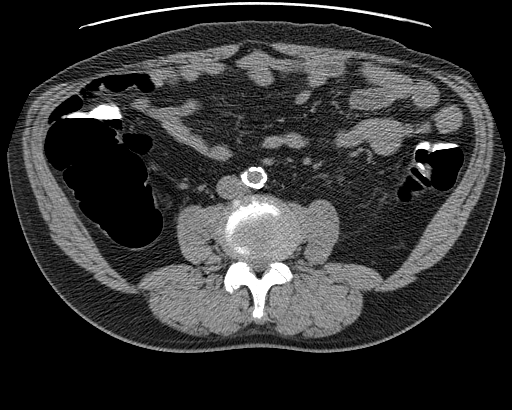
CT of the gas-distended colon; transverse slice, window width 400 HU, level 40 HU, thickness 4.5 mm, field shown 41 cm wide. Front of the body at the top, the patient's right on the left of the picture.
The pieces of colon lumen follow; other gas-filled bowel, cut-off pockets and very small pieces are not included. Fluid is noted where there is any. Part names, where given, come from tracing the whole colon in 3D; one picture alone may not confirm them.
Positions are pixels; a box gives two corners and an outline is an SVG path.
The fluid lies against the front wall of the bowel, so the patient is prone (face down).
Height: about 4 cm above the iliac crests. 3 separate pieces of colon lumen.
Ascending colon near the cecum, on the patient's right, at outline M101 105L103 118L98 123L114 134L116 146H123L140 160L145 170L141 184L150 190L149 208L160 216L159 232L142 245L116 240L85 212L81 206L85 201L76 196V189L64 176L76 164L74 159L59 168L47 155V139L55 124L73 114H88Z: 5.3 cm wide, under 5% fluid, tagged bright, near 700 HU, fluid at x1=68 y1=105 x2=103 y2=122. Cecum near the ascending colon, on the patient's right, at x1=105 y1=106 x2=117 y2=119: 1.0 cm wide, fluid-filled, almost no gas, contrast-tagged, about 950 HU. Descending colon, on the patient's left, at outline M422 143H427L431 148L438 144H453L456 145L461 153V163L457 168L453 182L448 187L439 188L435 185L434 182L438 169L429 161L430 152L428 150L425 149L422 157L417 159L418 146Z: 2.3 cm wide, 20% of it is fluid, contrast-tagged, about 580 HU, up to 10 mm deep, fluid at x1=418 y1=143 x2=456 y2=154.
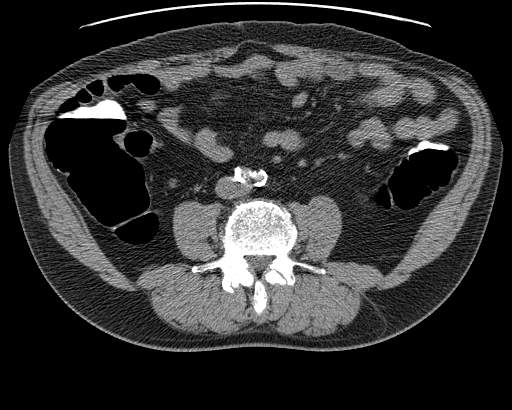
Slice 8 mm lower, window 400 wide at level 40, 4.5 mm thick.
The open lumen of the colon shows in 3 places.
Ascending colon near the cecum, on the patient's right, at outline M105 100L114 101L122 111V128L111 134L110 140L140 167L148 201L141 211L111 224L99 220L83 202L69 182L72 170L61 169L54 162L46 138L48 129L61 116L95 107Z: 5.2 cm wide, 10% of it is fluid, contrast-tagged, about 840 HU, up to 18 mm deep, fluid at x1=61 y1=100 x2=124 y2=121. Ascending colon, on the patient's right, at outline M149 214L154 216L156 224L154 232L149 238L139 242H135L124 239L117 232L120 228Z: 1.8 cm wide. Descending colon, on the patient's left, at outline M423 142L447 147L454 165L443 174L447 181L443 184L437 176L430 174L428 176L436 185L435 189L424 182L428 193L419 197L412 206L403 207L395 201L391 181L401 166L411 161L410 151Z: 2.6 cm wide, 10% of it is fluid, contrast-tagged, about 630 HU, up to 10 mm deep, fluid at x1=410 y1=142 x2=447 y2=154.
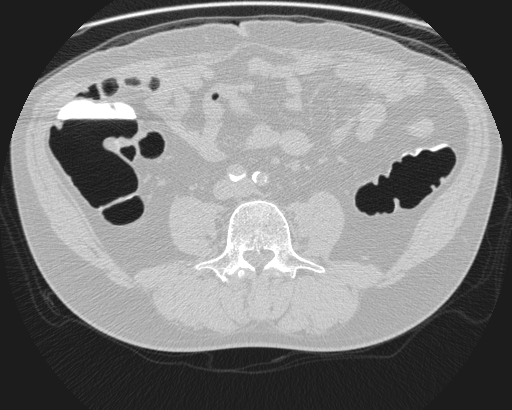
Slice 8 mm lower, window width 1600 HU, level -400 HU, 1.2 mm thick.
The open lumen of the colon shows in 3 places.
Ascending colon near the cecum, on the patient's right, at x1=49 y1=101 x2=136 y2=207: 4.1 cm wide, 20% of it is fluid, tagged bright, near 890 HU, up to 17 mm deep, fluid at x1=62 y1=101 x2=134 y2=121. Ascending colon, on the patient's right, at outline M136 196L142 204V212L137 218L126 223L116 224L105 217L103 213L104 210L110 208L113 205L130 200Z: 1.7 cm wide. Descending colon, on the patient's left, at outline M439 144H446L451 150L454 163L447 174L438 178L436 186L433 183L429 185L431 191L415 205L402 207L400 200L394 196L390 212L369 214L357 206L359 189L370 183L377 186L380 176L388 178L393 164L400 163L405 153Z: 3.3 cm wide, fluid fills about 5%, tagged (350 HU), fluid at x1=406 y1=144 x2=447 y2=156.